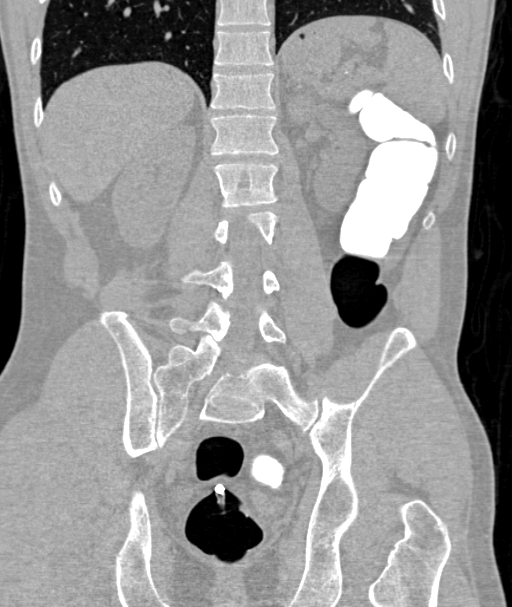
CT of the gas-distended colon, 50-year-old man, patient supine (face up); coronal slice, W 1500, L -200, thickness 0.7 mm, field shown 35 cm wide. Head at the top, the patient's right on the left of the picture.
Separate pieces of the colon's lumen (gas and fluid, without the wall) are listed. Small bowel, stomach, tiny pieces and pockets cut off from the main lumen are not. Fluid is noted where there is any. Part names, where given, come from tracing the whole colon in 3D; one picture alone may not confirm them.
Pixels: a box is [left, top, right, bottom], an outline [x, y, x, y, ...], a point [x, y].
5 separate pieces of colon lumen.
| Part | Side | Place | Width | Content |
| --- | --- | --- | --- | --- |
| rectum | near the midline | outline [225, 490, 238, 501, 239, 512, 261, 530, 261, 539, 256, 545, 247, 548, 240, 558, 233, 561, 204, 552, 186, 534, 191, 511, 213, 491, 215, 501, 222, 510, 219, 514, 228, 512, 225, 509] | 3.0 cm | gas, with bright residue at its wall |
| upper rectum or lowest sigmoid colon | near the midline | [197, 437, 242, 480] | 2.5 cm | gas |
| sigmoid colon | near the midline | [252, 456, 282, 487] | 1.8 cm | fluid-filled, almost no gas, contrast-tagged, about 1150 HU |
| descending colon | on the patient's left | [331, 256, 386, 326] | 3.0 cm | gas, with bright residue at its wall |
| descending colon | on the patient's left | outline [362, 91, 382, 94, 424, 124, 435, 141, 436, 162, 425, 193, 404, 232, 389, 241, 386, 258, 367, 258, 342, 246, 345, 216, 366, 179, 370, 159, 378, 146, 427, 142, 399, 137, 376, 141, 366, 134, 359, 113, 349, 109, 351, 100] | 4.2 cm | fluid-filled, almost no gas, tagged bright, near 980 HU |